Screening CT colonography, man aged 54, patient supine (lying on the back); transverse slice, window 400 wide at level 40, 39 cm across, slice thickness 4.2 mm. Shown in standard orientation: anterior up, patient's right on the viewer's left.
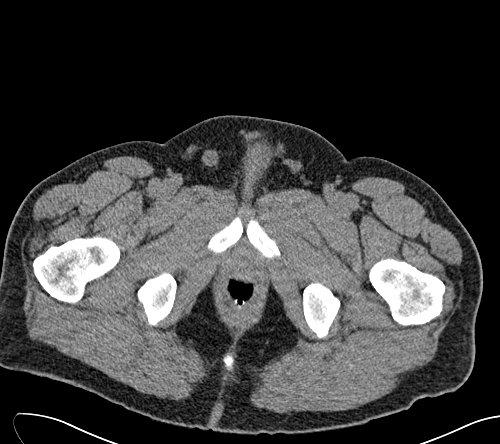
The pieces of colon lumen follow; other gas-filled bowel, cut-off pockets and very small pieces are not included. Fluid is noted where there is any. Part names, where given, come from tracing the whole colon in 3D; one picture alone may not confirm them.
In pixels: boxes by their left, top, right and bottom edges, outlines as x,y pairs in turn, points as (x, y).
The slice lies about 18 cm below the top of the iliac crests. The open lumen of the colon shows in one place.
1. Rectum, near the midline: (l=231, t=283, r=250, b=297); 0.8 cm wide.